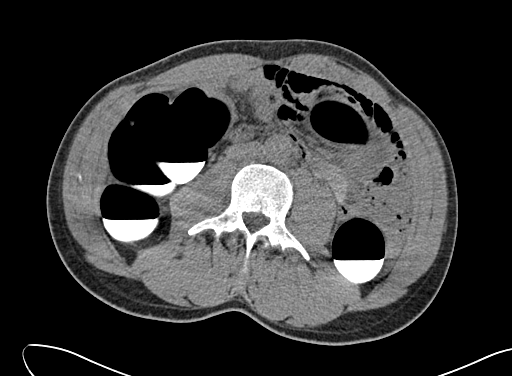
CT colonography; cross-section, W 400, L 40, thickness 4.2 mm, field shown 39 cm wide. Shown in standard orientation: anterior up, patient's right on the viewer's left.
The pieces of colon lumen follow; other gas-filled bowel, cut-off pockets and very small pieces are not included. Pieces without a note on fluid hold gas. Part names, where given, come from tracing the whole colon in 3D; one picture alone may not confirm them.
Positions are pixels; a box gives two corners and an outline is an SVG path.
Position: supine (lying on the back), as the fluid layers on the back side.
Level: about 4 cm above the top of the iliac crests. The open lumen of the colon shows in 4 places.
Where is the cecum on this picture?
On the patient's right, x1=101 y1=186 x2=156 y2=241, 3.8 cm wide, fluid fills about 40%, tagged bright, near 830 HU, up to 20 mm deep, fluid at x1=104 y1=216 x2=155 y2=241.
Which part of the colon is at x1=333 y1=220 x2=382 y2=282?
Descending colon, 3.8 cm wide, fluid fills about 35%, tagged bright, near 800 HU, up to 19 mm deep, fluid at x1=335 y1=258 x2=382 y2=282.
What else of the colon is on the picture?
Ascending colon, on the patient's right, outline M190 89L202 94L200 101L208 114L210 101L214 100L226 116L220 135L211 145L202 147L205 158L196 174L164 193H154L119 176L113 170L109 146L122 123L129 130L136 125L137 117L129 114L131 109L149 95H161L171 106Z, 5.7 cm wide, fluid fills about 15%, contrast-tagged, about 850 HU, fluid at x1=139 y1=160 x2=203 y2=193.
Sigmoid colon, on the patient's left, x1=313 y1=104 x2=361 y2=140, 2.6 cm wide.